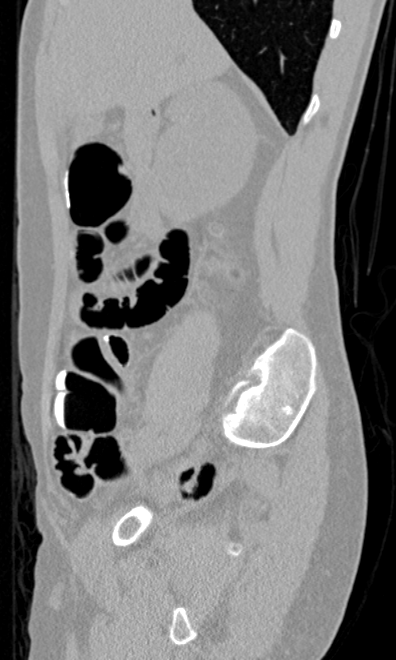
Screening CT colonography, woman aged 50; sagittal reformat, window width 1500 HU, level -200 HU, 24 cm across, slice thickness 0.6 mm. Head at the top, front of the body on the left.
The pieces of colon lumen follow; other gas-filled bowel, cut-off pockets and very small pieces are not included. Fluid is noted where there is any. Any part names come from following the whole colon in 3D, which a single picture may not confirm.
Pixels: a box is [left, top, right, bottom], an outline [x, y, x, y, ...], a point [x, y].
Patient prone (lying on the front): fluid settles along the front wall.
The plane lies 6 cm right of the midline. The open lumen of the colon shows in 3 places.
Cecum at [54, 373, 115, 431]: 2.6 cm wide, about 20% fluid, tagged (880 HU), up to 8 mm deep, fluid at [56, 373, 67, 389] and [54, 393, 67, 427]. Transverse colon at [64, 144, 130, 225]: 3.5 cm wide, almost all gas. Cecum at outline [87, 338, 95, 339, 103, 360, 117, 377, 113, 381, 105, 380, 88, 370, 80, 369, 75, 364, 72, 354, 74, 347, 83, 339]: 1.7 cm wide.